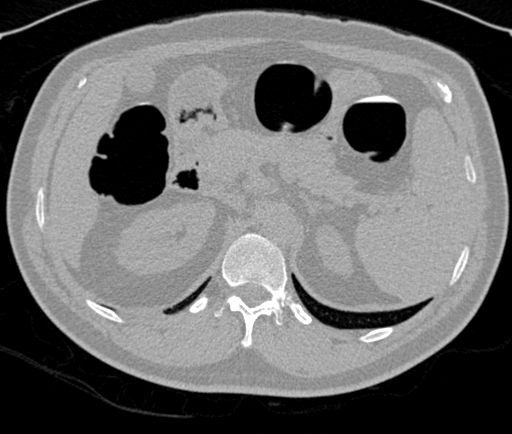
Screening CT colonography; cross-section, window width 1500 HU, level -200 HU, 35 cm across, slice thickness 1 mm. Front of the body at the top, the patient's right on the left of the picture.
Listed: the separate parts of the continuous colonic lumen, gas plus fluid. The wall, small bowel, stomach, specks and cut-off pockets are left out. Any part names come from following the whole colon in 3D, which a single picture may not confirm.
Boxes give (left top right bottom), outlines (x y x y ...) and points (x y), in pixels.
Position: prone (lying on the front), as the fluid layers on the anterior side.
The slice lies about 15 cm above the top of the iliac crests. 3 separate pieces of colon lumen.
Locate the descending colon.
On the patient's left, (343 96 405 161), 3.7 cm wide, fluid fills about 5%, tagged bright, near 640 HU, up to 5 mm deep, fluid at (357 96 395 103).
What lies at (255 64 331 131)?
Transverse colon, 3.8 cm wide, no fluid.
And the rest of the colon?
Right colic (hepatic) flexure, on the patient's right, (90 106 167 204), 4.2 cm wide, gas only.